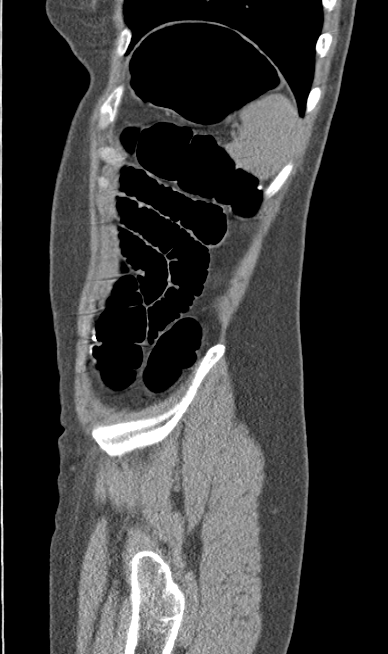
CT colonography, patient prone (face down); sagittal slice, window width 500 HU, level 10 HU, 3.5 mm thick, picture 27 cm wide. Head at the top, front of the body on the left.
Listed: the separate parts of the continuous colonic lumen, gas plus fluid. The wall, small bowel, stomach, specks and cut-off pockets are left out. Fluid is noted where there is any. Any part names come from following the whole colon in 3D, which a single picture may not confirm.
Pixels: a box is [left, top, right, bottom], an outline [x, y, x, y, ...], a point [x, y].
The plane lies 11 cm left of the midline. 5 separate pieces of colon lumen.
Transverse colon at [91, 293, 145, 387]: 2.6 cm wide, almost all gas. Transverse colon at [116, 275, 136, 290]: 0.9 cm wide. Descending colon running into the left colic (splenic) flexure at [123, 130, 136, 149]: 0.9 cm wide. Descending colon at outline [157, 124, 188, 129, 188, 146, 196, 135, 210, 136, 232, 163, 233, 174, 239, 169, 256, 180, 253, 188, 258, 191, 258, 200, 253, 211, 236, 211, 231, 203, 215, 195, 187, 190, 176, 178, 165, 178, 145, 167, 138, 157, 140, 138, 143, 131]: 3.5 cm wide. Sigmoid-descending junction at outline [186, 318, 196, 323, 199, 330, 198, 345, 192, 350, 193, 360, 190, 364, 181, 366, 168, 385, 154, 389, 145, 380, 150, 356, 161, 337]: 2.5 cm wide.